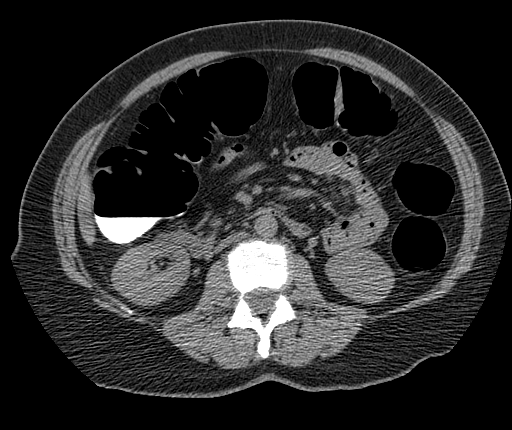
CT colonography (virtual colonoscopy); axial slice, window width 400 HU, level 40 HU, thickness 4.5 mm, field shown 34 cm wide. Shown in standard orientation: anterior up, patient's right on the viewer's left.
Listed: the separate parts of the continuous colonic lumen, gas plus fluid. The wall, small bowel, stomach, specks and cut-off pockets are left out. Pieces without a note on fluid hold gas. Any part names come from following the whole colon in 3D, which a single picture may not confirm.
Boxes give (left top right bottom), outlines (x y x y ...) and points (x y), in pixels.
Patient supine (face up): fluid settles along the posterior wall.
Level: about 6 cm above the top of the iliac crests. The open lumen of the colon shows in 7 places.
Stretch from the transverse colon to the ascending colon, on the patient's right, at outline (240 59 257 64 266 78 258 117 236 134 210 119 211 130 204 130 209 137 200 136 208 148 198 159 172 150 190 167 178 170 196 181 182 202 185 208 128 242 109 239 95 217 98 174 112 176 125 162 143 177 144 168 129 155 131 150 151 154 132 143 135 134 145 135 141 126 152 130 143 114 159 106 175 126 162 102 167 86 174 84 183 98 178 80 189 71 200 80 203 69): 4.2 cm wide, 10% of it is fluid, tagged (590 HU), up to 21 mm deep, fluid at (95 213 165 243). Ascending colon near the cecum, on the patient's right, at (100 149 122 165): 0.8 cm wide. Transverse colon, on the patient's left, at (294 64 335 127): 2.6 cm wide. Transverse colon, on the patient's left, at outline (342 68 350 69 350 78 358 73 368 77 376 90 375 97 378 99 384 96 389 101 388 108 374 125 363 133 353 133 351 127 344 126 345 121 340 119 346 112 346 87 343 82): 2.4 cm wide. Transverse colon, on the patient's left, at (377 117 392 132): 0.5 cm wide. Descending colon, on the patient's left, at (393 218 444 264): 2.9 cm wide. Transverse colon near the left colic (splenic) flexure, on the patient's left, at (398 165 452 213): 3.0 cm wide.